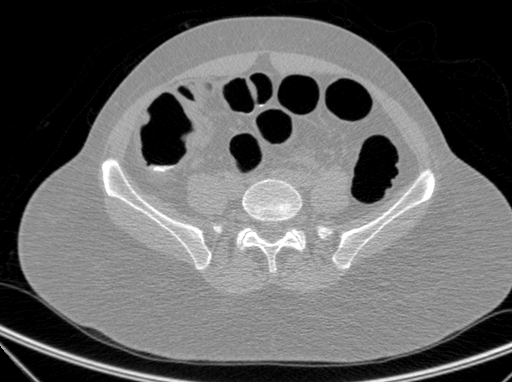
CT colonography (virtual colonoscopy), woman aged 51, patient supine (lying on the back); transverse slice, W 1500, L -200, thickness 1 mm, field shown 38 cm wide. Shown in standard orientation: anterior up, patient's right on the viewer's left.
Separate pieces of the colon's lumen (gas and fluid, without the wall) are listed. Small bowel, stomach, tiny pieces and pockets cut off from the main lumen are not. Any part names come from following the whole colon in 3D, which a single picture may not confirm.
Pixels: a box is [left, top, right, bottom], an outline [x, y, x, y, ...], a point [x, y].
Level: about 2 cm below the iliac crests. 6 separate pieces of colon lumen.
1. Cecum near the ascending colon, on the patient's right: [141, 93, 190, 164]; 2.8 cm wide; gas-filled; some tagged residue lies along the wall.
2. Sigmoid colon, near the midline: [230, 134, 260, 171]; 1.9 cm wide; no fluid.
3. Sigmoid colon, near the midline: [257, 110, 290, 142]; 2.2 cm wide; filled with gas.
4. Sigmoid colon, near the midline: [278, 75, 318, 113]; 2.7 cm wide; gas-filled, no fluid.
5. Sigmoid colon, on the patient's left: [326, 79, 371, 120]; 2.8 cm wide; gas only.
6. Junction of the sigmoid and descending colon, on the patient's left: [352, 136, 397, 202]; 2.7 cm wide; filled with gas.